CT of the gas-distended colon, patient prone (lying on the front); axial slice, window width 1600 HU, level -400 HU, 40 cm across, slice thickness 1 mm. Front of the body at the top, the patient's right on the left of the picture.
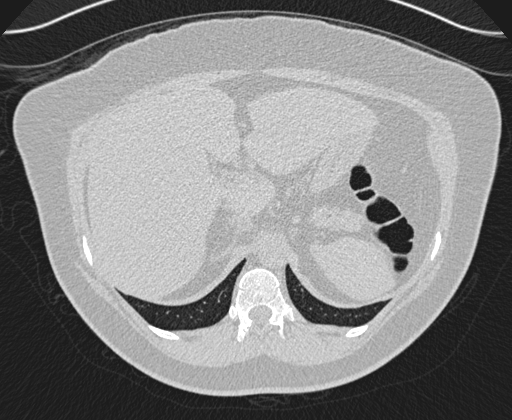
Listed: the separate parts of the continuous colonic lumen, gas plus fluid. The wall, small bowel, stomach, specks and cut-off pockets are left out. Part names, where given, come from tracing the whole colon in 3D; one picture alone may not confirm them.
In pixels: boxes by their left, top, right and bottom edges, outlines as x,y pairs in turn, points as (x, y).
Level: about 15 cm above the top of the iliac crests. Colon lumen: 5 pieces.
1. Transverse colon near the splenic flexure, on the patient's left: (l=350, t=166, r=370, b=189); 1.4 cm wide; filled with gas.
2. Splenic flexure, on the patient's left: (l=357, t=190, r=373, b=199); 0.6 cm wide; filled with gas.
3. Splenic flexure, on the patient's left: (l=367, t=198, r=399, b=223); 1.6 cm wide; gas-filled, no fluid.
4. Splenic flexure, on the patient's left: (l=378, t=218, r=412, b=253); 1.9 cm wide; no fluid.
5. Splenic flexure, on the patient's left: (l=395, t=258, r=407, b=270); 0.8 cm wide; filled with gas.
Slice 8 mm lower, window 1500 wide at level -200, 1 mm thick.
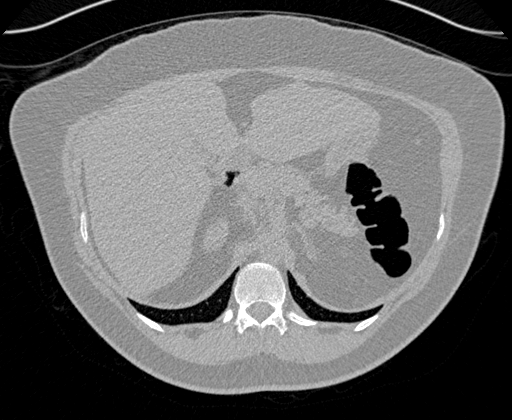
Colon lumen: one piece.
1. Splenic flexure running into the transverse colon, on the patient's left: outline (351,164,364,165,379,180,380,185,373,185,370,189,371,192,381,191,373,198,375,202,393,197,398,203,399,216,406,223,407,239,397,249,406,252,410,258,409,266,400,275,389,275,372,256,371,249,382,250,385,246,382,243,372,244,367,239,366,230,378,225,362,223,357,210,366,206,363,203,353,205,351,201,354,196,346,191); 2.4 cm wide; gas only.
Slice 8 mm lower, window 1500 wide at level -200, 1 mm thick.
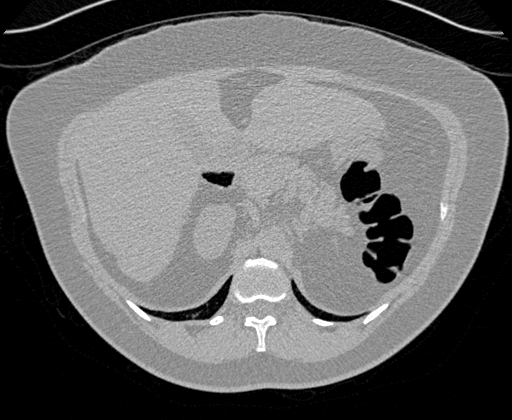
The open lumen of the colon shows in 2 places.
1. Splenic flexure running into the transverse colon, on the patient's left: (l=341, t=162, r=379, b=201); 2.2 cm wide; no fluid.
2. Splenic flexure, on the patient's left: outline (383,194,393,195,399,202,399,212,388,219,405,216,412,226,410,238,396,239,408,244,409,248,400,269,398,265,386,267,395,274,386,282,380,281,363,259,364,252,374,260,377,259,377,253,367,245,382,242,384,236,369,238,367,230,377,226,378,222,365,223,360,218,360,213,368,212); 2.1 cm wide; filled with gas.